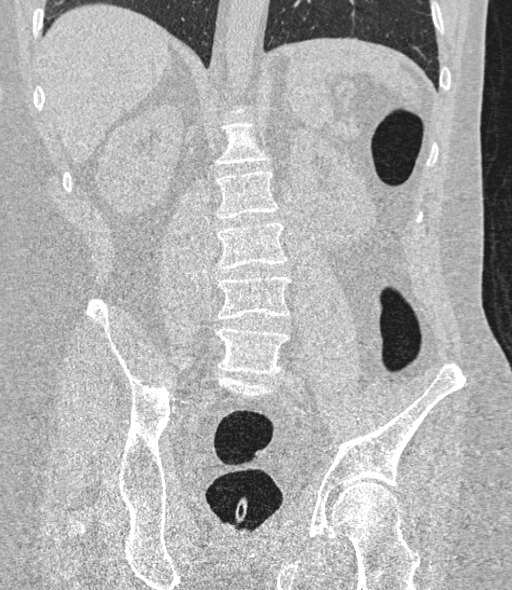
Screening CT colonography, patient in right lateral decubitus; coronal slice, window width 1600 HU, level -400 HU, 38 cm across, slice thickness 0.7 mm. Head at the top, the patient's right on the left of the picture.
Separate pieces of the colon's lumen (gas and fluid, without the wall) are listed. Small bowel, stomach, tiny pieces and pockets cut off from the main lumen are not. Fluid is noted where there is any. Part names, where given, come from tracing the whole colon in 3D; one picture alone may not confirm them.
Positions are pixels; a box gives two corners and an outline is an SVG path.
The open lumen of the colon shows in 4 places.
Rectum, near the midline, at outline M255 469L263 471L272 479L282 498L278 508L251 531L245 526L240 528L247 525L244 518L248 506L246 497L242 496L238 500L233 524L222 521L212 510L206 492L216 479L229 472Z: 2.5 cm wide, gas, with bright residue at its wall. Rectum, near the midline, at x1=214 y1=411 x2=272 y2=464: 3.4 cm wide. Descending colon near the left colic (splenic) flexure, on the patient's left, at x1=371 y1=109 x2=423 y2=185: 3.5 cm wide. Junction of the sigmoid and descending colon, on the patient's left, at x1=380 y1=288 x2=420 y2=371: 2.9 cm wide.